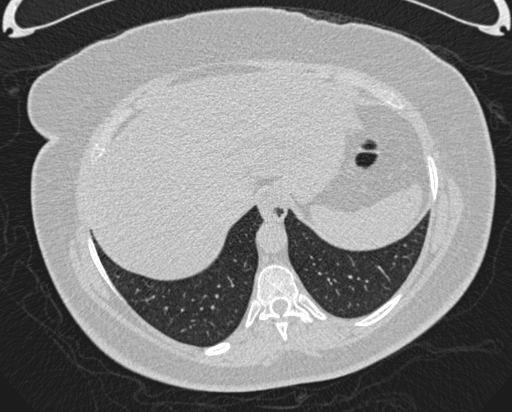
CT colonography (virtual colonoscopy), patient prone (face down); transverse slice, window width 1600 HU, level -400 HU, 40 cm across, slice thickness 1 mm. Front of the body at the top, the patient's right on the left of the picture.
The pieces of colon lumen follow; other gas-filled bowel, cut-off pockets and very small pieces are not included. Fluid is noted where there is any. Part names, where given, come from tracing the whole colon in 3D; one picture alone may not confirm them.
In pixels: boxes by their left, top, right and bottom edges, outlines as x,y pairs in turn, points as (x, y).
The slice lies about 20 cm above the top of the iliac crests. One piece of colon lumen.
1. Left colic (splenic) flexure, on the patient's left: (l=356, t=153, r=375, b=165); 0.9 cm wide.